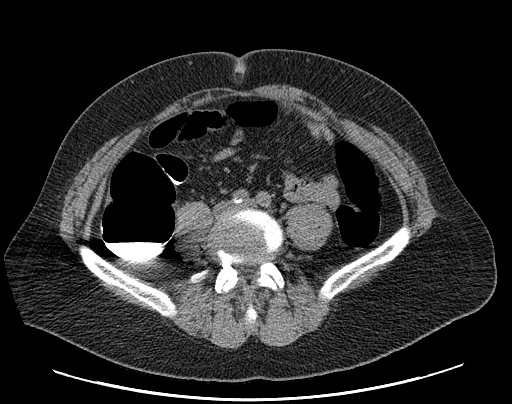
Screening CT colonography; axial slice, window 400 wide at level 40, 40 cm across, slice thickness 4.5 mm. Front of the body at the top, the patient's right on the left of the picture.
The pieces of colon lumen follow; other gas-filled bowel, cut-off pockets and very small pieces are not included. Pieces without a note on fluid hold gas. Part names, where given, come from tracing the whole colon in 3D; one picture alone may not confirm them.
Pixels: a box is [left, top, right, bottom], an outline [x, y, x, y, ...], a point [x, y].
Patient supine (lying on the back): fluid settles along the back wall.
The slice lies about 1 cm below the top of the iliac crests. The open lumen of the colon shows in 3 places.
1. Upper cecum or lowest ascending colon, on the patient's right: [103, 154, 174, 259]; 4.9 cm wide; 20% of it is fluid, contrast-tagged, about 1690 HU, up to 20 mm deep, fluid at [107, 234, 168, 259].
2. Junction of the sigmoid and descending colon, on the patient's left: [337, 207, 378, 245]; 2.5 cm wide.
3. Junction of the sigmoid and descending colon, on the patient's left: [338, 147, 375, 202]; 2.3 cm wide.